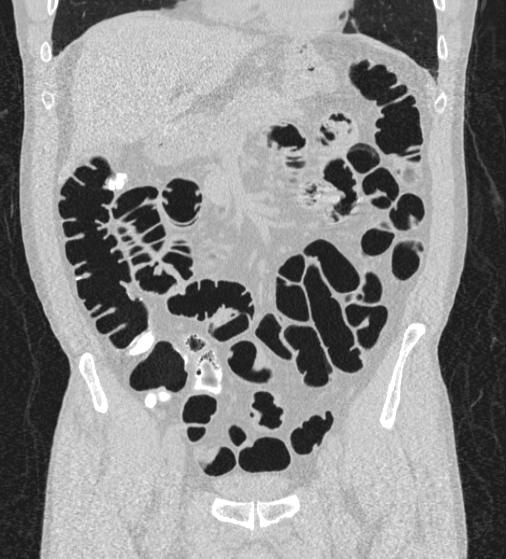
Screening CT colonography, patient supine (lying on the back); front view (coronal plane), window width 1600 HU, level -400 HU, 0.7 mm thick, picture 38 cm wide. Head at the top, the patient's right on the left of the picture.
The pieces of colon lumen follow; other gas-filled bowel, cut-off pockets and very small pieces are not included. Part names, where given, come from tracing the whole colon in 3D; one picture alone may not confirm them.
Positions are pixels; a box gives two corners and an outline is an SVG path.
10 separate pieces of colon lumen.
Ascending colon near the cecum, on the patient's right, at outline M94 158L109 168L101 187L112 197L100 204L107 221H93L97 230L106 229L103 240L110 235L116 240L109 252H120L116 262H126L130 278L118 283L130 301L141 303L145 329L154 338L152 348L135 354L128 353L130 342L118 347L110 338L122 323L105 333L98 330L97 320L114 312L107 308L91 315L102 304L88 309L77 281L92 272L75 274L87 261L72 264L66 254V243L85 234H65L63 224L77 218L59 211L66 199L62 187L70 178L84 186L75 172L84 166L96 170Z: 2.5 cm wide, 5% of it is fluid, tagged (1060 HU), fluid at x1=128 y1=330 x2=154 y2=353. Right colic (hepatic) flexure, on the patient's right, at x1=108 y1=174 x2=126 y2=187: 1.0 cm wide, filled with fluid, contrast-tagged, about 1020 HU. Cecum, on the patient's right, at x1=130 y1=341 x2=186 y2=391: 2.8 cm wide, gas, with bright residue at its wall. Cecum, on the patient's right, at x1=144 y1=390 x2=171 y2=404: 1.0 cm wide, filled with fluid, tagged (640 HU). Sigmoid colon, near the midline, at outline M240 341H248L255 348V356L251 370L254 373H258L265 369L269 374L265 380H250L232 370L228 362L234 353V350L231 348Z: 1.6 cm wide, filled with gas. Sigmoid colon, near the midline, at outline M258 392H266L270 394L272 396V404L282 410L278 417L280 423L277 427L270 428L263 423H259L263 415L262 411L252 405L256 400L255 394Z: 1.2 cm wide, gas only. Sigmoid colon, on the patient's left, at outline M327 411H329L332 420L329 428L321 436L320 442L318 444L315 442L308 452H304L303 454L297 452L292 444V433L296 429H302L303 423L307 422L312 417L318 416L322 420H325Z: 1.6 cm wide, filled with gas. Splenic flexure, on the patient's left, at outline M362 61H366V69L368 71L376 66H383L388 73L394 74L395 78V82L388 87L402 85L406 88L405 92L396 97L394 101L381 103L380 105H378L375 98L370 99L365 96L351 79L352 75L350 73L352 67Z: 2.2 cm wide, a trace of fluid. Descending colon near the splenic flexure, on the patient's left, at x1=375 y1=96 x2=421 y2=155: 2.8 cm wide, no fluid. Descending colon, on the patient's left, at x1=392 y1=243 x2=418 y2=279: 1.9 cm wide, no fluid.